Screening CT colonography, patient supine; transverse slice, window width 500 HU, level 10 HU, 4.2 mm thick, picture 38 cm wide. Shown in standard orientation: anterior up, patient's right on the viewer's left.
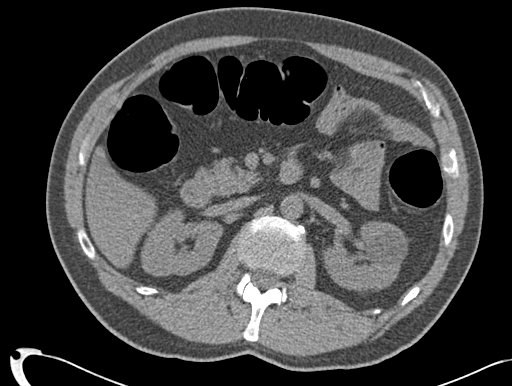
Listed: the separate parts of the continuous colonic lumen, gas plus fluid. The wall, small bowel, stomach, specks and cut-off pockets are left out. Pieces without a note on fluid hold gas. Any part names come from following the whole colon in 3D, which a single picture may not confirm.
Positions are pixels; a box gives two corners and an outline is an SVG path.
Height: about 11 cm above the iliac crests. 5 separate pieces of colon lumen.
1. Ascending colon near the right colic (hepatic) flexure, on the patient's right: x1=109 y1=96 x2=177 y2=170; 3.6 cm wide.
2. Transverse colon running into the right colic (hepatic) flexure, on the patient's right: x1=161 y1=58 x2=217 y2=113; 3.1 cm wide.
3. Transverse colon, on the patient's right: outline M227 58L235 59L241 69L234 93L233 106L226 97L219 75L220 63L222 60Z; 1.6 cm wide.
4. Transverse colon, near the midline: x1=237 y1=58 x2=325 y2=123; 2.8 cm wide.
5. Descending colon, on the patient's left: x1=391 y1=151 x2=440 y2=205; 3.5 cm wide.